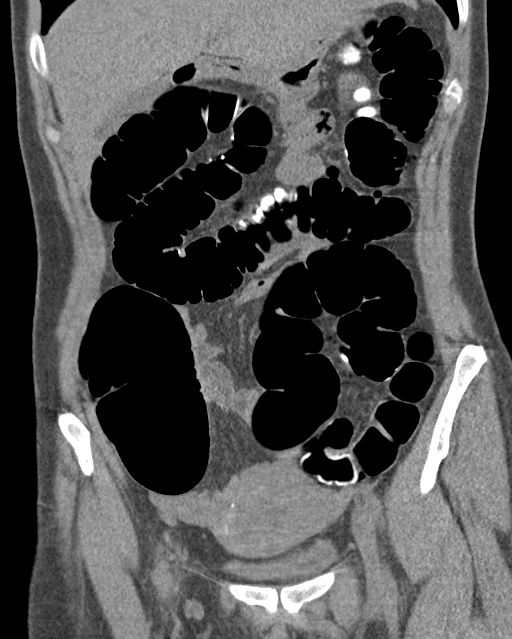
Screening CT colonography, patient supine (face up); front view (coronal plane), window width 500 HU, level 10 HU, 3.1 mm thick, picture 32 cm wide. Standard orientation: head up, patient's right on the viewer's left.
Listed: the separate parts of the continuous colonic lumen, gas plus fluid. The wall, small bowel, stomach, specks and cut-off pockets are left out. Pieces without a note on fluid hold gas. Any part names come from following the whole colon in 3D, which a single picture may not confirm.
Pixels: a box is [left, top, right, bottom], an outline [x, y, x, y, ...], a point [x, y].
The open lumen of the colon shows in 13 places.
1. Cecum near the ascending colon, on the patient's right: [81, 287, 207, 493]; 6.0 cm wide.
2. Hepatic flexure running into the ascending colon, on the patient's right: outline [178, 89, 195, 91, 200, 96, 205, 93, 206, 99, 213, 94, 233, 98, 239, 107, 224, 127, 214, 130, 209, 127, 201, 97, 198, 111, 205, 131, 202, 141, 193, 150, 184, 144, 181, 164, 147, 190, 139, 189, 138, 198, 123, 190, 133, 202, 128, 215, 101, 216, 93, 201, 93, 172, 99, 159, 108, 160, 104, 155, 106, 143, 115, 138, 124, 144, 126, 140, 120, 130, 135, 116, 147, 116, 154, 122, 153, 112, 161, 111, 157, 103]; 3.5 cm wide; a trace of fluid.
3. Transverse colon, across the midline: outline [239, 147, 262, 149, 261, 160, 250, 170, 234, 165, 227, 170, 239, 183, 225, 197, 201, 188, 213, 202, 210, 212, 195, 226, 182, 226, 185, 232, 176, 233, 180, 243, 162, 246, 161, 254, 176, 251, 185, 259, 187, 247, 203, 239, 212, 239, 217, 250, 223, 244, 220, 232, 229, 227, 237, 235, 264, 195, 303, 190, 312, 199, 316, 182, 331, 179, 331, 168, 341, 195, 350, 190, 376, 208, 383, 199, 397, 199, 408, 221, 364, 240, 352, 238, 353, 227, 346, 225, 342, 238, 332, 240, 328, 227, 323, 236, 315, 234, 316, 216, 309, 215, 303, 229, 292, 211, 280, 222, 286, 236, 263, 231, 265, 245, 252, 242, 261, 256, 255, 266, 244, 263, 243, 271, 236, 263, 240, 282, 229, 281, 229, 294, 214, 300, 200, 287, 198, 300, 178, 303, 126, 280, 114, 260, 120, 224, 137, 221, 138, 205, 148, 208, 147, 196, 164, 191, 168, 182, 226, 162]; 2.9 cm wide; fluid fills about 5%, tagged bright, near 300 HU, fluid at outline [275, 190, 285, 190, 294, 194, 298, 193, 296, 203, 290, 208, 292, 211, 283, 218, 280, 218, 279, 213, 274, 213, 273, 209, 271, 213, 268, 214, 268, 217, 264, 219, 264, 223, 261, 226, 252, 227, 249, 232, 241, 230, 238, 234, 237, 228, 242, 227, 240, 222, 250, 218, 254, 213, 254, 209, 261, 203, 263, 196, 272, 194].
4. Transverse colon running into the hepatic flexure, near the midline: [236, 108, 269, 143]; 2.0 cm wide.
5. Sigmoid colon, near the midline: [254, 315, 338, 447]; 3.3 cm wide.
6. Sigmoid colon, on the patient's left: outline [343, 242, 359, 245, 362, 251, 369, 246, 386, 251, 406, 270, 411, 283, 414, 305, 410, 322, 399, 328, 380, 323, 373, 327, 377, 333, 396, 334, 402, 348, 399, 363, 382, 379, 355, 371, 346, 352, 352, 344, 340, 336, 339, 324, 346, 316, 362, 314, 366, 302, 380, 301, 383, 295, 367, 296, 364, 292, 352, 308, 334, 313, 325, 308, 313, 287, 311, 292, 319, 306, 316, 314, 291, 314, 279, 304, 272, 305, 275, 288, 286, 272, 299, 267, 309, 272, 311, 255, 327, 253]; 3.4 cm wide.
7. Sigmoid colon, on the patient's left: outline [337, 421, 347, 422, 350, 434, 345, 444, 331, 444, 329, 447, 334, 448, 335, 451, 328, 451, 324, 456, 332, 460, 347, 454, 352, 472, 356, 477, 353, 481, 324, 482, 318, 475, 302, 467, 302, 457, 298, 452, 314, 441, 322, 439]; 1.5 cm wide; both gas and fluid.
8. Transverse colon, on the patient's left: [346, 119, 404, 184]; 2.8 cm wide.
9. Sigmoid colon, on the patient's left: outline [370, 429, 374, 429, 378, 432, 394, 449, 393, 457, 388, 465, 375, 473, 370, 473, 367, 470, 363, 465, 360, 455, 356, 451, 357, 445, 362, 442]; 2.0 cm wide.
10. Descending colon running into the splenic flexure, on the patient's left: outline [389, 19, 401, 22, 394, 38, 406, 29, 419, 32, 429, 42, 424, 51, 436, 52, 440, 62, 439, 77, 423, 78, 438, 83, 439, 88, 428, 94, 435, 99, 435, 105, 422, 128, 405, 129, 385, 118, 383, 113, 383, 101, 392, 102, 395, 97, 384, 95, 381, 83, 397, 69, 379, 69, 374, 56, 383, 46, 374, 49, 370, 46, 378, 29]; 2.5 cm wide.
11. Sigmoid colon, on the patient's left: [377, 403, 417, 442]; 1.9 cm wide.
12. Sigmoid-descending junction, on the patient's left: [392, 364, 430, 399]; 1.9 cm wide.
13. Sigmoid-descending junction, on the patient's left: [410, 335, 430, 357]; 1.2 cm wide.